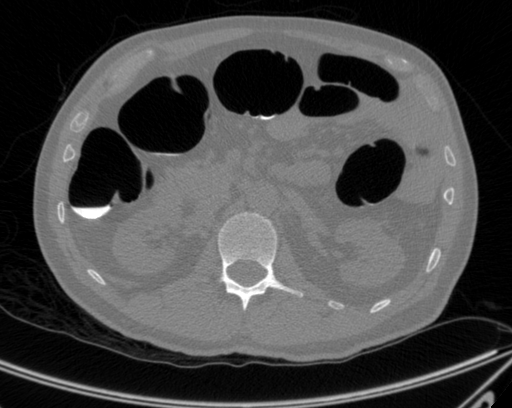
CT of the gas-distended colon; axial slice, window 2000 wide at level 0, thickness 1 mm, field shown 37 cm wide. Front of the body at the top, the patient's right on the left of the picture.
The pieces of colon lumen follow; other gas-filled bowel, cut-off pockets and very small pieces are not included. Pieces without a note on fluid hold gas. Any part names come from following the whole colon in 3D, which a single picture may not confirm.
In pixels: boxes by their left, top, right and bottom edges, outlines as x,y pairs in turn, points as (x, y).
Patient supine (lying on the back): fluid settles along the posterior wall.
Level: about 11 cm above the iliac crests. Colon lumen: 4 pieces.
Colon, on the patient's right, at (l=69, t=128, r=140, b=218): 3.9 cm wide, about 10% fluid, contrast-tagged, about 1020 HU, up to 12 mm deep, fluid at (l=72, t=202, r=109, b=218). Colon, on the patient's right, at (l=118, t=76, r=207, b=151): 4.6 cm wide. Colon, near the midline, at (l=214, t=50, r=302, b=119): 4.4 cm wide, under 5% fluid, tagged (390 HU), up to 5 mm deep, fluid at (l=253, t=113, r=276, b=119). Colon, on the patient's left, at (l=336, t=140, r=404, b=205): 3.7 cm wide.